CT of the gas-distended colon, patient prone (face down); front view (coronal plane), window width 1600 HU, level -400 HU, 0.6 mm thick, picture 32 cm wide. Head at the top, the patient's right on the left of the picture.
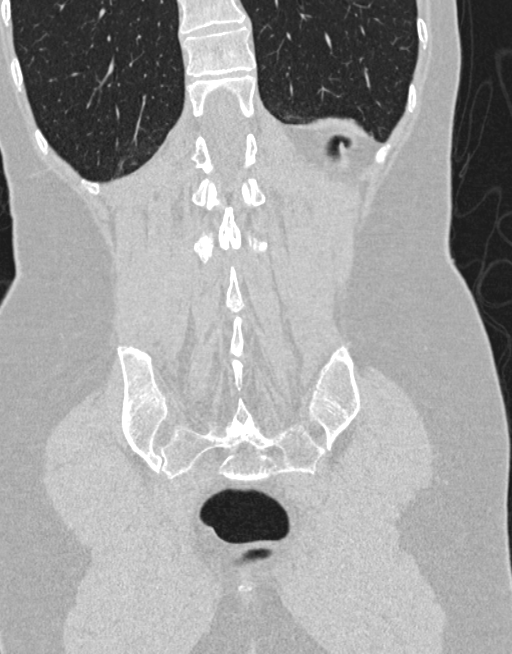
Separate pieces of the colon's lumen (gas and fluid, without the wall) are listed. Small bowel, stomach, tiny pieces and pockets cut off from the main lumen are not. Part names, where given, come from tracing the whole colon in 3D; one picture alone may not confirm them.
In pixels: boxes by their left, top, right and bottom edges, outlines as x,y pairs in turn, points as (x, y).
The open lumen of the colon shows in one place.
| Part | Side | Place | Width | Content |
| --- | --- | --- | --- | --- |
| rectum near the sigmoid colon | near the midline | (l=201, t=490, r=287, b=542) | 3.2 cm | gas-filled, no fluid |